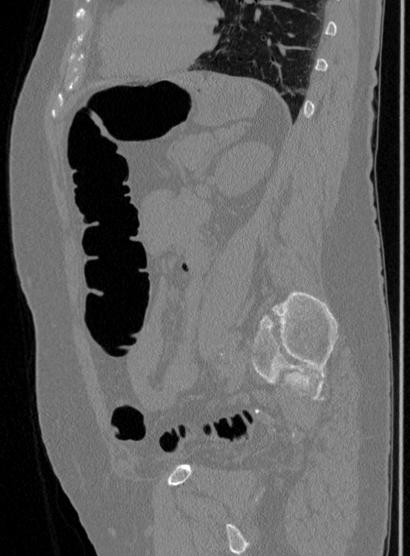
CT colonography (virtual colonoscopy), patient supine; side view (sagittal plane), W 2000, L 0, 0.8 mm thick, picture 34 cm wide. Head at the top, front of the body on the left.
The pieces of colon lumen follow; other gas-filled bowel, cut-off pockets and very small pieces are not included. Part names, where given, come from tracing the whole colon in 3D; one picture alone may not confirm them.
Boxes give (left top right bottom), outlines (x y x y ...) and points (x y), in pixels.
The plane lies 5 cm left of the midline. The open lumen of the colon shows in 4 places.
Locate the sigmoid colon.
(112 407 144 439), 2.1 cm wide, gas only; (160 429 177 451), 1.2 cm wide, gas only; outline (236 415 240 417 245 426 244 432 237 436 234 433 231 439 229 437 220 436 214 423 217 424 220 421 220 419 224 418 228 426 231 427 233 425 232 418), 1.1 cm wide, gas only.
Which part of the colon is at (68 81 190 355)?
Splenic flexure running into the transverse colon, 4.4 cm wide, gas-filled, no fluid.